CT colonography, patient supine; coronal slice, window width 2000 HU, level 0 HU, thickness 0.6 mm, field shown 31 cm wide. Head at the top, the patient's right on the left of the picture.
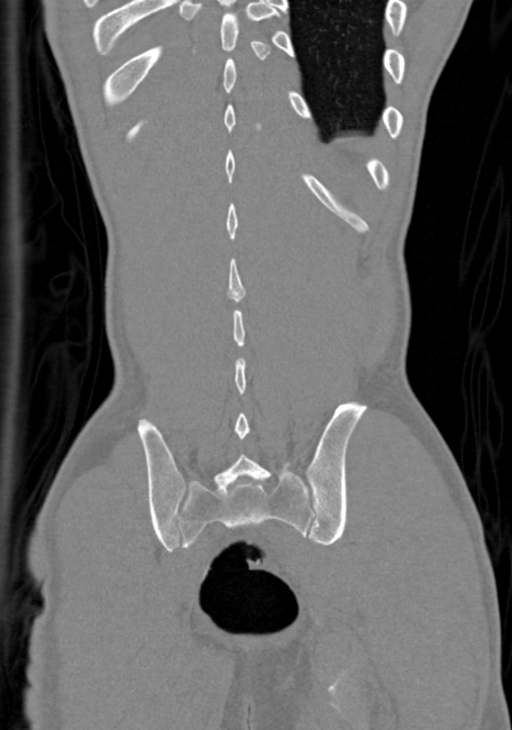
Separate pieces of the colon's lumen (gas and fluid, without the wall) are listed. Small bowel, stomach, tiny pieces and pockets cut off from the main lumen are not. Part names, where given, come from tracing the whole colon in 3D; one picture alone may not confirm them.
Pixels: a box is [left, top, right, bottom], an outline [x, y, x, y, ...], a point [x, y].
The open lumen of the colon shows in one place.
Rectum near the sigmoid colon, near the midline, at [200, 542, 297, 633]: 3.9 cm wide, gas only.